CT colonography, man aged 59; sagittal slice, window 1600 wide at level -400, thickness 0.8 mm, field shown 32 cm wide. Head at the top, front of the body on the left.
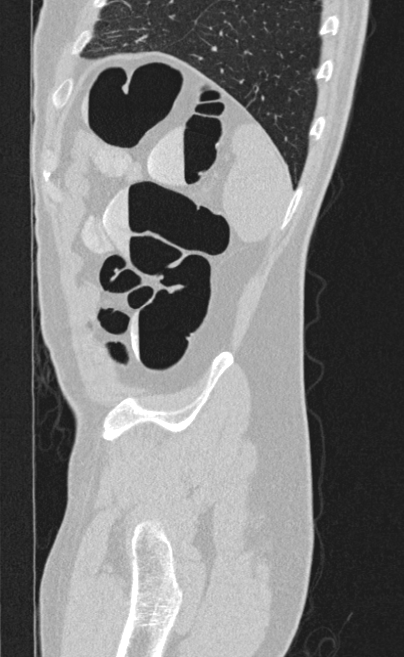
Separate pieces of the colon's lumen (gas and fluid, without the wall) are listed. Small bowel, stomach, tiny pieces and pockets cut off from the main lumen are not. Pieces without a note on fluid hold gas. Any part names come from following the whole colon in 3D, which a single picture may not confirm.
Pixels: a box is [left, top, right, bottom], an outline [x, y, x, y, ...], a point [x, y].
Patient prone (lying on the front): fluid settles along the anterior wall.
The plane lies 11 cm left of the midline. 6 separate pieces of colon lumen.
Colon at [81, 62, 181, 146]: 4.0 cm wide, under 5% fluid, near 110 HU, up to 7 mm deep, fluid at [81, 93, 89, 122]. Colon at outline [141, 182, 151, 182, 185, 196, 197, 211, 203, 207, 221, 216, 228, 226, 224, 250, 210, 254, 181, 247, 149, 229, 114, 230, 104, 225, 105, 208, 114, 196]: 3.7 cm wide, fluid fills about 15%, about 150 HU, up to 23 mm deep, fluid at [102, 187, 130, 231]. Colon at outline [126, 235, 150, 236, 180, 252, 166, 268, 178, 266, 190, 255, 204, 258, 209, 265, 209, 297, 204, 316, 184, 337, 187, 343, 181, 356, 166, 367, 150, 367, 137, 358, 131, 339, 134, 315, 152, 303, 161, 290, 173, 294, 185, 286, 179, 282, 166, 286, 160, 280, 164, 278, 162, 273, 139, 269, 117, 247, 117, 240]: 4.2 cm wide, 5% of it is fluid, contrast-tagged, about 310 HU, up to 7 mm deep, fluid at [117, 235, 130, 256] and [131, 312, 139, 356]. Colon at [148, 115, 220, 183]: 3.8 cm wide, fluid fills about 45%, near 140 HU, up to 31 mm deep, fluid at [148, 126, 186, 181]. Colon at [195, 102, 223, 115]: 1.1 cm wide. Colon at [201, 91, 218, 100]: 0.7 cm wide.